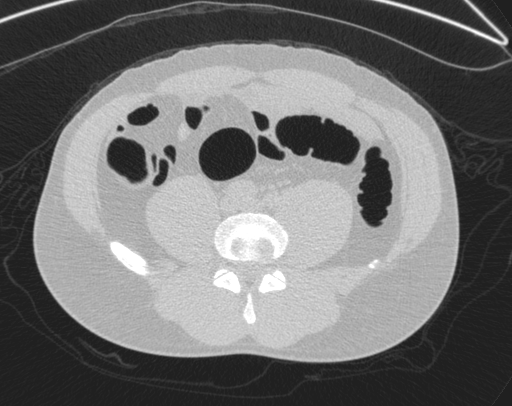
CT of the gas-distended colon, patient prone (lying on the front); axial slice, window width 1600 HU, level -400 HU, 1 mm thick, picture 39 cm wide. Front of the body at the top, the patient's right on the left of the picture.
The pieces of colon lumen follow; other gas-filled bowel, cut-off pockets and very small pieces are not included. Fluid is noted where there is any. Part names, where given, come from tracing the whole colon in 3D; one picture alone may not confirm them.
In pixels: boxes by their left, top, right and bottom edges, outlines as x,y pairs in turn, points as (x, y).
The slice lies at the iliac crests. The open lumen of the colon shows in 4 places.
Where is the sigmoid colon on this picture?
Near the midline, (l=199, t=128, r=255, b=179), 3.6 cm wide; on the patient's left, (l=276, t=116, r=358, b=163), 2.7 cm wide.
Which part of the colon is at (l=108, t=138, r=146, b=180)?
Cecum, 2.5 cm wide.
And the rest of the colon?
Descending colon near the sigmoid colon, on the patient's left, (l=358, t=147, r=391, b=225), 2.1 cm wide.